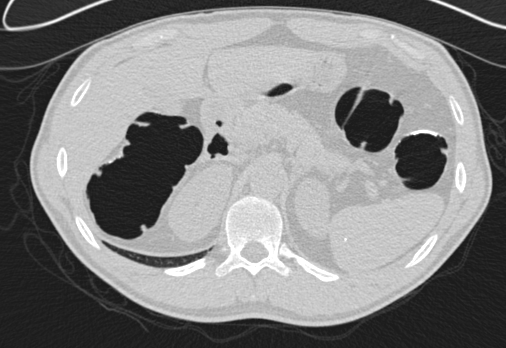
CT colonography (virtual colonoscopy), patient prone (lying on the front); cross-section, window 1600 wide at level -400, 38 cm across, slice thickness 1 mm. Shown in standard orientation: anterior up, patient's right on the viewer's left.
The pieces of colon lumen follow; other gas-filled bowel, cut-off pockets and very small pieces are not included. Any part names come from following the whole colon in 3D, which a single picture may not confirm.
Pixels: a box is [left, top, right, bottom], an outline [x, y, x, y, ...], a point [x, y].
Level: about 16 cm above the top of the iliac crests. 4 separate pieces of colon lumen.
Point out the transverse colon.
Transverse colon running into the right colic (hepatic) flexure, on the patient's right, outline [145, 113, 182, 117, 185, 122, 177, 126, 182, 130, 195, 127, 202, 144, 195, 159, 183, 165, 183, 174, 171, 186, 153, 224, 148, 227, 142, 223, 139, 235, 125, 238, 108, 233, 97, 223, 87, 186, 93, 175, 102, 174, 100, 168, 124, 157, 124, 148, 131, 144, 126, 135, 132, 124, 151, 124, 137, 120], 5.0 cm wide, filled with gas; on the patient's left, outline [354, 88, 359, 88, 357, 90, 351, 108, 340, 126, 336, 120, 335, 114, 337, 104, 346, 92], 1.0 cm wide, no fluid; on the patient's left, [344, 90, 402, 151], 3.3 cm wide, gas only.
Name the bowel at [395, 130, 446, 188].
Descending colon near the splenic flexure, 3.1 cm wide, fluid fills about 5%, contrast-tagged, about 620 HU, up to 6 mm deep, fluid at [410, 130, 439, 137].